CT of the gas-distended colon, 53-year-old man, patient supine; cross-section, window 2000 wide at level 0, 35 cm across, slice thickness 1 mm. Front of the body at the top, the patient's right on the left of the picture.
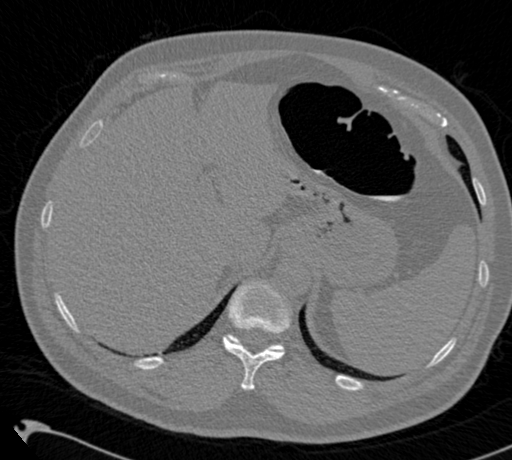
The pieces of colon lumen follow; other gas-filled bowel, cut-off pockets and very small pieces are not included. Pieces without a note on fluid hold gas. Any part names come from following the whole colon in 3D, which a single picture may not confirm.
In pixels: boxes by their left, top, right and bottom edges, outlines as x,y pairs in turn, points as (x, y).
Height: about 17 cm above the top of the iliac crests. One piece of colon lumen.
Left colic (splenic) flexure running into the transverse colon, on the patient's left, at outline (305,83,341,87,358,98,358,110,336,118,338,124,346,125,348,132,353,120,364,110,367,116,374,112,388,123,391,132,386,137,396,138,405,161,410,156,414,160,413,179,402,197,371,198,341,184,325,172,326,168,312,167,296,151,282,123,279,104,290,89): 4.3 cm wide, under 5% fluid, contrast-tagged, about 460 HU, up to 5 mm deep, fluid at (l=370, t=194, r=402, b=200).